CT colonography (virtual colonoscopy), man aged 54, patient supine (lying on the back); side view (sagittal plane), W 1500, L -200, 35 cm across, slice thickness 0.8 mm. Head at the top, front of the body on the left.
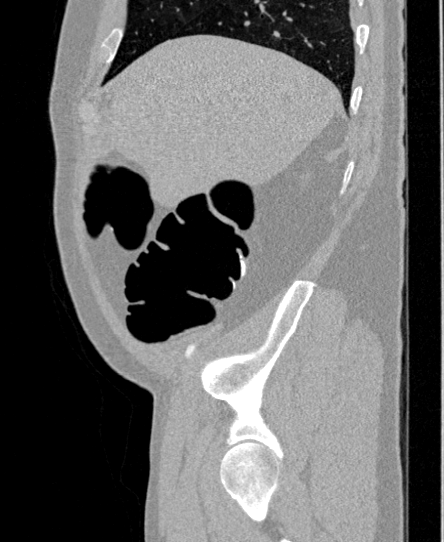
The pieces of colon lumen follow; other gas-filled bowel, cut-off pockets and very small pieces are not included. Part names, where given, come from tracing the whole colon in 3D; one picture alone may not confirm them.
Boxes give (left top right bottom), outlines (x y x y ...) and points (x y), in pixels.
The plane lies 10 cm right of the midline. 3 separate pieces of colon lumen.
1. Transverse colon near the right colic (hepatic) flexure: (84 166 153 249); 4.3 cm wide; gas only.
2. Cecum near the ascending colon: outline (201 194 211 214 231 226 246 246 245 256 240 247 235 248 238 259 244 262 244 274 238 279 227 277 231 291 221 299 190 289 185 291 209 302 214 310 210 321 184 328 164 340 141 340 129 330 126 320 131 315 129 305 145 303 144 299 130 301 126 296 129 266 140 266 137 259 142 252 149 252 150 242 169 250 166 243 156 239 163 219 172 213 184 224 177 212 179 204); 5.2 cm wide; a little fluid, contrast-tagged, about 700 HU, up to 5 mm deep, fluid at (239 261 245 276).
3. Ascending colon: (210 181 253 229); 2.8 cm wide; gas-filled, no fluid.